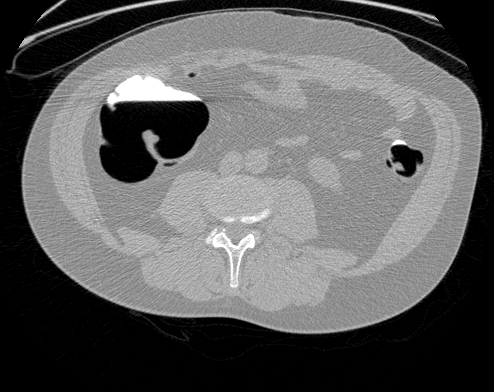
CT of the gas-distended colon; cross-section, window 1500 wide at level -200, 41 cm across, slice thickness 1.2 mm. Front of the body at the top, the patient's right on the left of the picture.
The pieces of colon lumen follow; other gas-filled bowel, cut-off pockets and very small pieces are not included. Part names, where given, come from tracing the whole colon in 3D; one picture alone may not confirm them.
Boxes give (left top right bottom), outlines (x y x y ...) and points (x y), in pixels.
Position: prone (face down), as the fluid layers on the front side.
The slice lies about 2 cm above the top of the iliac crests. 2 separate pieces of colon lumen.
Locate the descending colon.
On the patient's left, outline (396 140 402 140 406 143 406 146 409 149 418 151 421 154 422 161 415 161 415 168 410 175 404 175 397 172 404 172 406 170 399 160 393 161 395 157 391 149 393 147 393 142), 1.4 cm wide, fluid fills about 10%, contrast-tagged, about 720 HU, up to 6 mm deep, fluid at (392 140 406 146).
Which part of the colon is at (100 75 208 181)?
Stretch from the ascending colon to the cecum, 4.3 cm wide, about 20% fluid, contrast-tagged, about 1020 HU, up to 25 mm deep, fluid at (108 75 200 104).